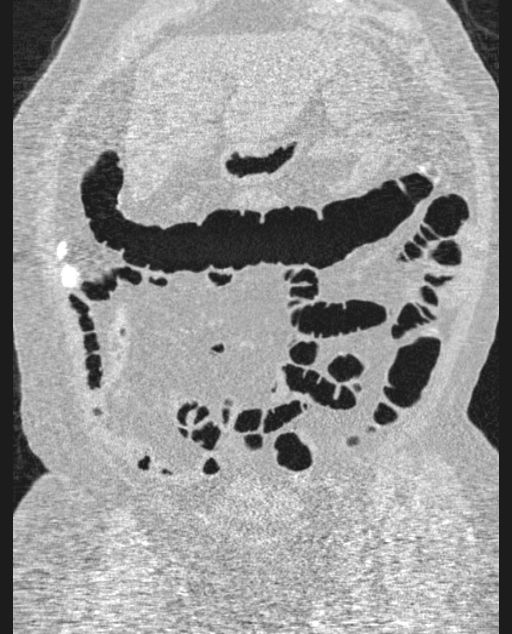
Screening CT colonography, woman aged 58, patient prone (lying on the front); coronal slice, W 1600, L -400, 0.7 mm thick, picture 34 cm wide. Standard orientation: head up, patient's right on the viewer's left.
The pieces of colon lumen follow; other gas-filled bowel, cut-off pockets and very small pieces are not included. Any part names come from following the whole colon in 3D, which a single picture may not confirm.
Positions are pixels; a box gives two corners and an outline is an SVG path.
5 separate pieces of colon lumen.
1. Colon, on the patient's right: x1=60 y1=265 x2=77 y2=286; 1.1 cm wide; filled with fluid, tagged (740 HU).
2. Colon, across the midline: outline M105 153L115 154L122 176L114 209L126 221L162 230L183 223L200 227L220 210L242 217L256 212L262 224L272 210L305 207L322 221L325 206L361 198L385 182L393 181L406 195L401 178L413 173L432 187L387 235L354 246L324 267L260 260L240 268L209 263L199 271L165 272L128 262L123 246L114 249L96 238L82 183Z; 3.5 cm wide; gas-filled, no fluid.
3. Colon, on the patient's left: x1=275 y1=433 x2=310 y2=469; 1.7 cm wide; no fluid.
4. Colon, on the patient's left: x1=374 y1=404 x2=395 y2=423; 1.0 cm wide; gas only.
5. Colon, on the patient's left: outline M420 338L437 339L439 342L437 355L418 397L409 405L402 406L394 403L385 393L384 388L394 387L389 381V373L399 349L417 342Z; 2.4 cm wide; gas-filled, no fluid.